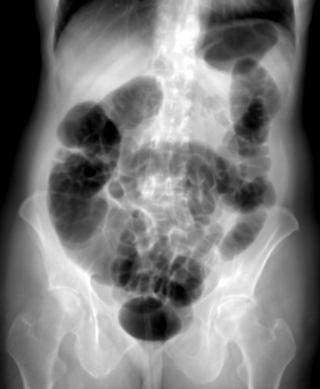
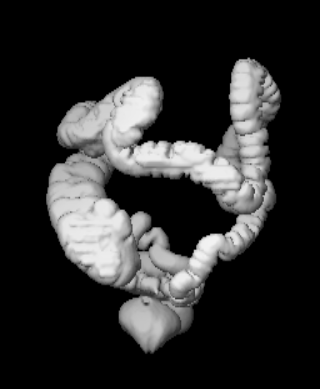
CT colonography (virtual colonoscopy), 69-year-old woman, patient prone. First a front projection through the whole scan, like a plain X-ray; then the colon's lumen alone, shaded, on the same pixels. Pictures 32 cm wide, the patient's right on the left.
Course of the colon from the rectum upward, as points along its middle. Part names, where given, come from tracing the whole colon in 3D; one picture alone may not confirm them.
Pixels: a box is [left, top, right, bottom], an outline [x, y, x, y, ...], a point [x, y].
Rectum: [146, 343] -> [163, 324] -> [148, 319] -> [166, 319].
Rectosigmoid region: [166, 319] -> [169, 292] -> [134, 281].
Sigmoid colon: [134, 281] -> [153, 263] -> [188, 280] -> [182, 266] -> [160, 244] -> [141, 221] -> [128, 248] -> [120, 277] -> [144, 285] -> [169, 292] -> [194, 292] -> [181, 292] -> [198, 276] -> [214, 243] -> [236, 244].
Sigmoid-descending junction: [236, 244] -> [249, 227] -> [266, 199] -> [259, 189].
Descending colon: [259, 189] -> [228, 197] -> [229, 161] -> [246, 128] -> [267, 102] -> [260, 80].
Left colic (splenic) flexure: [260, 80] -> [247, 73] -> [245, 113].
Transverse colon: [245, 113] -> [253, 150] -> [253, 188] -> [236, 192] -> [206, 168] -> [168, 162] -> [131, 163] -> [118, 131] -> [141, 100] -> [133, 100] -> [106, 124] -> [74, 135].
Right colic (hepatic) flexure: [74, 135] -> [86, 120] -> [103, 143].
Ascending colon: [103, 143] -> [87, 173] -> [68, 194] -> [69, 199].
Upper cecum or lowest ascending colon: [69, 199] -> [80, 220].
Cecum: [80, 220] -> [102, 245] -> [108, 252].
Centerline length 180 cm. It holds 1,320 mL of gas and 40 mL of fluid. The largest share of the fluid, 40 mL, is in the transverse colon. Widest in the cecum, 4.7 cm. Above the iliac crests, the splenic flexure rises 12 cm and the hepatic flexure 7 cm.